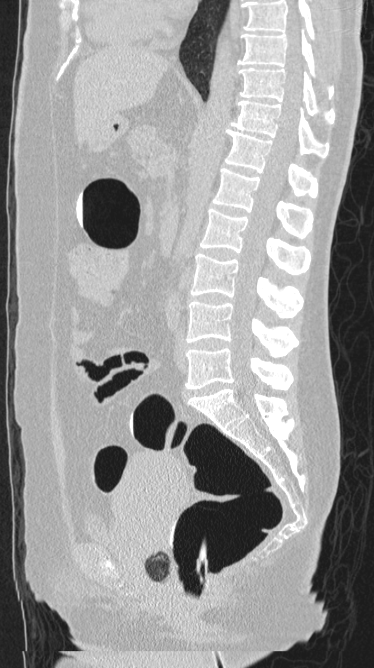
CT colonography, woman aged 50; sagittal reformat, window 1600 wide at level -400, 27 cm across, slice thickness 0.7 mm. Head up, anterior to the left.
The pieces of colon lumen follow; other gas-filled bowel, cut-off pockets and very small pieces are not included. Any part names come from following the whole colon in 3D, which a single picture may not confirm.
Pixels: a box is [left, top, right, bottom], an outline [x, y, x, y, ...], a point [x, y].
Position: prone (lying on the front), as the fluid layers on the front side.
The plane lies in the midline. The open lumen of the colon shows in 5 places.
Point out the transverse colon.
[77, 179, 139, 247], 4.2 cm wide, 5% of it is fluid, contrast-tagged, about 970 HU, up to 5 mm deep, fluid at [77, 193, 83, 225].
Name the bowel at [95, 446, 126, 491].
Sigmoid colon, 2.1 cm wide, gas-filled, no fluid.
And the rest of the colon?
Sigmoid colon, [134, 395, 173, 449], 2.5 cm wide, gas, with bright residue at its wall.
Rectum near the sigmoid colon, outline [201, 424, 213, 427, 254, 461, 268, 479, 270, 485, 263, 490, 277, 498, 281, 517, 275, 526, 260, 529, 266, 535, 257, 545, 216, 572, 209, 569, 204, 537, 194, 568, 202, 586, 200, 593, 195, 594, 185, 590, 180, 567, 172, 555, 171, 528, 198, 502, 223, 503, 241, 495, 214, 494, 195, 486, 197, 468, 189, 462, 184, 449, 192, 431], 4.0 cm wide, a little fluid, contrast-tagged, about 360 HU, fluid at [169, 521, 177, 550].
Sigmoid colon, [171, 422, 185, 447], 0.6 cm wide, gas-filled, no fluid.